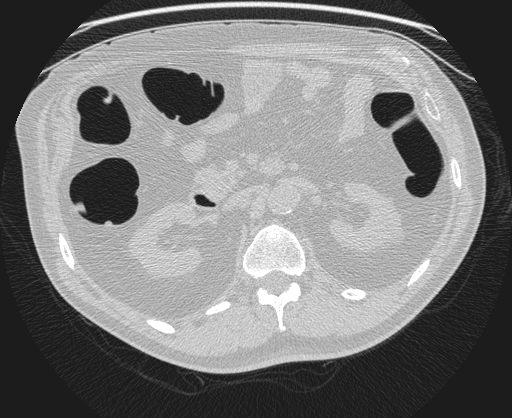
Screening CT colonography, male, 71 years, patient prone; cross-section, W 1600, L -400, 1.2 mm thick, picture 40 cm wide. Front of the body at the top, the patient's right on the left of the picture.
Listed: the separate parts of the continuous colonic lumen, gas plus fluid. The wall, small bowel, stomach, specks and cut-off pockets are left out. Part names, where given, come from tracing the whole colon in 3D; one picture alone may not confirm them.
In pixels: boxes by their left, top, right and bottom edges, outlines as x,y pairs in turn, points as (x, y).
The slice lies about 11 cm above the top of the iliac crests. Colon lumen: 5 pieces.
Ascending colon, on the patient's right, at (l=70, t=158, r=138, b=223): 4.2 cm wide, filled with gas. Transverse colon near the hepatic flexure, on the patient's right, at (l=78, t=87, r=130, b=143): 3.1 cm wide, gas only. Transverse colon, on the patient's right, at (l=142, t=68, r=223, b=124): 3.5 cm wide, gas-filled, no fluid. Descending colon, on the patient's left, at (l=371, t=93, r=413, b=126): 2.2 cm wide, filled with gas. Descending colon, on the patient's left, at outline (413,120,420,122,427,130,440,154,439,174,434,187,424,196,415,195,406,187,406,180,415,173,408,167,393,140,393,133): 2.8 cm wide, gas only.